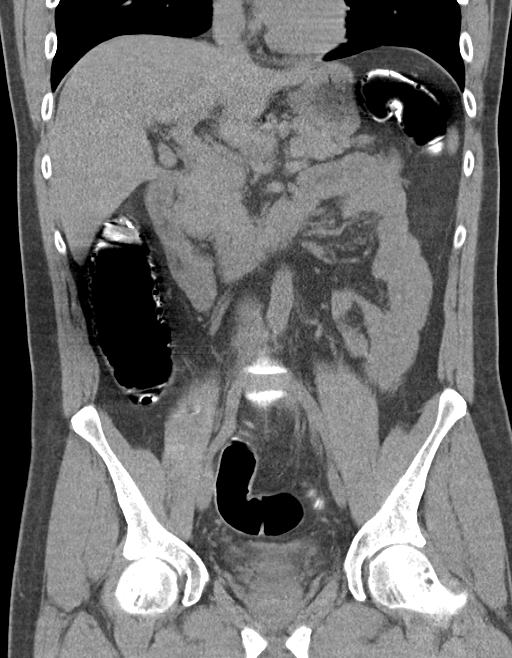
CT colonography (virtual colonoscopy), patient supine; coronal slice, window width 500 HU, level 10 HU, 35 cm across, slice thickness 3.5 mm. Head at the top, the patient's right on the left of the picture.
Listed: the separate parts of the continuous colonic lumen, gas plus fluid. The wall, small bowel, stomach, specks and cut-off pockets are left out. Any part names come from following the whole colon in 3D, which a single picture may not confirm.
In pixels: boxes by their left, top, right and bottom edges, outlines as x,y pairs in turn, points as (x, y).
Colon lumen: 4 pieces.
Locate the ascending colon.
On the patient's right, (l=90, t=216, r=169, b=390), 4.3 cm wide, part gas, part fluid.
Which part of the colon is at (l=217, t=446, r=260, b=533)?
Sigmoid colon, 2.2 cm wide, gas-filled, no fluid.
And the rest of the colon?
Sigmoid colon, on the patient's left, (l=264, t=496, r=300, b=533), 2.3 cm wide, gas only.
Descending colon running into the splenic flexure, on the patient's left, outline (372,71,394,72,433,98,441,113,438,146,425,144,408,133,398,115,400,105,397,101,388,108,393,115,384,119,374,117,366,109,361,86), 2.8 cm wide, part gas, part fluid.